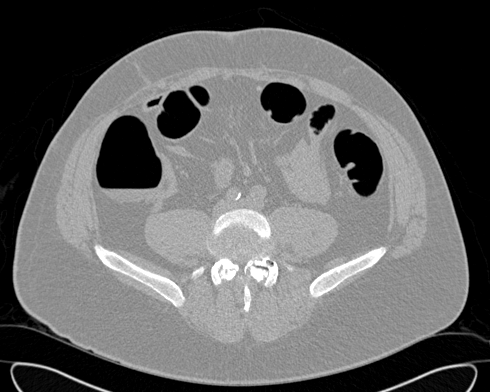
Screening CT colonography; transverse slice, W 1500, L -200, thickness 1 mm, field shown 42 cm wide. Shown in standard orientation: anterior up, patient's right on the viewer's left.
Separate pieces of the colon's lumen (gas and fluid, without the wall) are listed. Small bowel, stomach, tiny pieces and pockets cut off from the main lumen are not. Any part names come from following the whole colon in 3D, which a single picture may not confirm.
Pixels: a box is [left, top, right, bottom], an outline [x, y, x, y, ...], a point [x, y].
The fluid lies against the back wall of the bowel, so the patient is supine (face up).
The slice lies about 1 cm below the top of the iliac crests. The open lumen of the colon shows in 5 places.
1. Cecum, on the patient's right: [97, 116, 160, 201]; 5.3 cm wide; 15% of it is fluid, untagged (30 HU), up to 15 mm deep, fluid at [99, 185, 159, 201].
2. Sigmoid colon, on the patient's right: [157, 91, 199, 137]; 2.9 cm wide; filled with gas.
3. Sigmoid colon, on the patient's right: [190, 86, 208, 104]; 1.1 cm wide; gas-filled, no fluid.
4. Sigmoid colon, on the patient's left: [261, 83, 305, 122]; 2.8 cm wide; gas-filled, no fluid.
5. Sigmoid-descending junction, on the patient's left: outline [345, 130, 349, 130, 350, 135, 361, 133, 369, 138, 375, 144, 381, 158, 380, 176, 374, 190, 367, 195, 360, 194, 355, 189, 353, 183, 359, 180, 350, 178, 348, 175, 348, 171, 356, 164, 349, 161, 341, 166, 336, 156, 335, 139, 340, 132]; 2.5 cm wide; filled with gas.